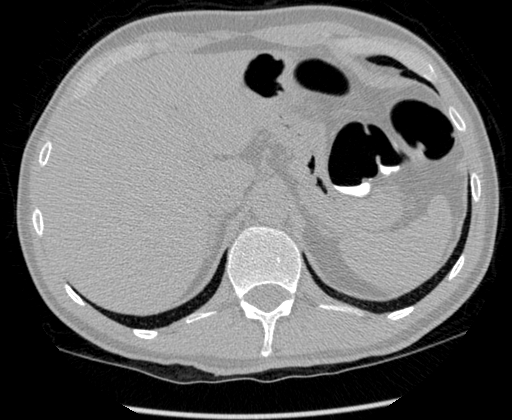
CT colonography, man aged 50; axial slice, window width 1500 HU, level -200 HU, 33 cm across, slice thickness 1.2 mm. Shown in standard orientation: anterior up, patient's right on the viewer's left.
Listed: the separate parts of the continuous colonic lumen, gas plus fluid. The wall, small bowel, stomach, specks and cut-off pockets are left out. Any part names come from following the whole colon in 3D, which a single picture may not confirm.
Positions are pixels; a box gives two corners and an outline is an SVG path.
The fluid lies against the posterior wall of the bowel, so the patient is supine.
Level: about 14 cm above the top of the iliac crests. Colon lumen: 3 pieces.
1. Transverse colon, on the patient's left: x1=296 y1=60 x2=347 y2=94; 1.9 cm wide; filled with gas.
2. Descending colon running into the left colic (splenic) flexure, on the patient's left: outline M350 123L361 124L366 135L371 134L368 126H375L401 157L397 170L384 173L380 169L381 156L376 154V173L360 179L364 183L362 196L335 188L329 173L333 143L338 133Z; 2.9 cm wide; fluid fills about 15%, tagged bright, near 1120 HU, up to 9 mm deep, fluid at x1=380 y1=163 x2=399 y2=173 and x1=333 y1=183 x2=364 y2=196.
3. Left colic (splenic) flexure, on the patient's left: x1=391 y1=101 x2=453 y2=158; 2.6 cm wide; filled with gas.